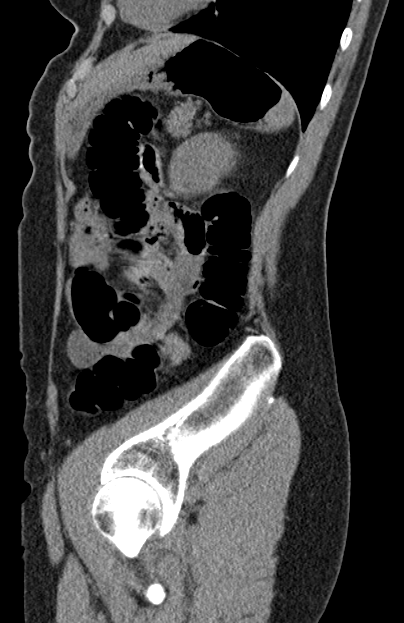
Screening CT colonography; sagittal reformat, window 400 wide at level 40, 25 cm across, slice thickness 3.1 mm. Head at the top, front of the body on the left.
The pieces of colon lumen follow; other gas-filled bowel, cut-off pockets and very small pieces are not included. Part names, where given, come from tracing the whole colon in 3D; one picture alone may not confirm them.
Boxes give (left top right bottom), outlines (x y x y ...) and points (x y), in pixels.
Patient prone: fluid settles along the anterior wall.
The plane lies 7 cm left of the midline. 7 separate pieces of colon lumen.
Transverse colon at (65 272 115 341): 2.5 cm wide, 10% of it is fluid, not tagged, about 10 HU, up to 9 mm deep, fluid at (65 272 78 305). Sigmoid colon near the descending colon at outline (143 347 150 348 155 356 150 368 153 387 147 390 139 387 137 396 130 398 125 396 123 386 116 383 114 388 120 399 119 405 112 408 102 407 99 402 93 402 91 408 75 405 73 395 77 392 78 379 82 374 88 372 93 379 97 377 99 374 95 366 107 357 118 359 131 372 134 368 129 364 130 361 138 365 143 362 135 355 137 349): 1.6 cm wide, no fluid. Splenic flexure running into the transverse colon at outline (127 97 150 109 147 131 140 131 130 118 125 120 128 128 137 134 132 139 137 164 129 172 136 174 139 182 135 190 141 192 138 204 145 215 140 224 130 229 122 227 125 221 121 214 110 214 104 208 102 202 108 196 98 196 93 191 90 178 100 169 88 163 88 152 95 147 91 133 98 129 97 119 107 118 107 107): 2.5 cm wide, gas only. Transverse colon at (115 303 137 329): 1.3 cm wide, filled with gas. Descending colon at (186 304 226 344): 1.9 cm wide, filled with gas. Descending colon at (201 193 249 309): 2.1 cm wide, gas-filled, no fluid. Descending colon at (217 308 234 324): 0.5 cm wide, gas only.